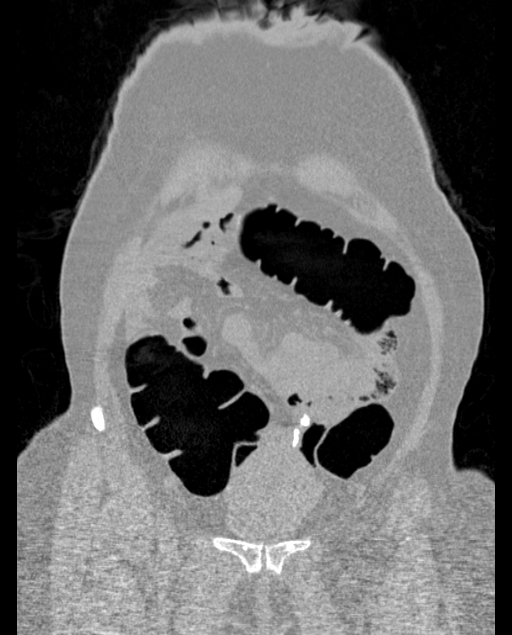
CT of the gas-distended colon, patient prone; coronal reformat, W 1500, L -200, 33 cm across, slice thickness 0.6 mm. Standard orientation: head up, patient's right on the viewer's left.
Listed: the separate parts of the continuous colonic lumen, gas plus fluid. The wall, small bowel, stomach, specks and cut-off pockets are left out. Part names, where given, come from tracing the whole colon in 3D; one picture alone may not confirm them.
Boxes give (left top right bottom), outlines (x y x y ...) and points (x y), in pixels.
The open lumen of the colon shows in 3 places.
1. Stretch from the ascending colon to the cecum, on the patient's right: outline (149 334 163 338 175 353 200 365 205 380 211 372 221 370 238 377 241 389 220 403 218 409 228 407 245 392 259 398 267 409 267 422 255 430 254 440 244 438 232 443 225 485 210 495 190 491 168 463 167 457 180 456 184 449 160 452 152 444 146 430 161 419 153 416 143 424 138 422 132 395 146 386 133 386 128 381 126 355 131 345); 3.9 cm wide; a trace of fluid.
2. Transverse colon, on the patient's left: outline (269 206 275 206 275 213 290 213 295 217 295 226 312 222 320 231 329 229 333 238 343 240 344 255 351 240 368 240 379 250 384 270 390 263 396 263 413 281 408 310 400 315 392 313 379 326 362 332 352 323 342 321 341 314 329 306 317 304 296 291 296 275 284 283 277 275 265 273 261 259 252 260 243 252 241 234 247 216); 4.2 cm wide; almost all gas.
3. Sigmoid colon near the descending colon, on the patient's left: outline (370 404 381 406 391 419 388 440 377 453 369 455 368 463 346 477 340 476 320 463 319 446 332 428 357 409); 3.0 cm wide; no fluid.